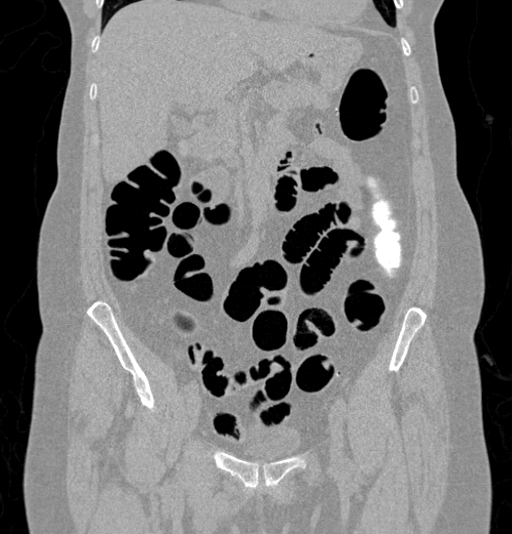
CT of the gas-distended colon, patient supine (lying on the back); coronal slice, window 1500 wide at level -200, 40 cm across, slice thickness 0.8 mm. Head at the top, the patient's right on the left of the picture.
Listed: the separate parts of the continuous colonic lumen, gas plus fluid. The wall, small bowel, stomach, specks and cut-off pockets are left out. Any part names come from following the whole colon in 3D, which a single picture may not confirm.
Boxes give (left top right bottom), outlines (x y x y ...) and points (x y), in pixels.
7 separate pieces of colon lumen.
1. Ascending colon, on the patient's right: outline (161 151 172 156 179 170 176 185 170 189 174 199 170 203 159 199 168 213 148 213 150 218 161 220 150 224 148 229 163 227 165 237 158 250 142 251 148 263 141 273 129 280 120 279 114 274 111 261 121 257 111 251 129 250 108 243 130 235 125 231 109 235 106 231 107 210 118 203 111 196 122 181 140 188 128 176 140 166 166 179 151 162); 2.8 cm wide; gas-filled, no fluid.
2. Sigmoid colon, near the midline: outline (267 260 277 262 284 271 286 281 283 287 269 289 263 285 259 286 258 290 262 296 253 313 243 321 231 317 224 308 224 302 232 284 242 270 252 268 255 263 262 265); 2.5 cm wide; gas-filled, no fluid.
3. Sigmoid colon, near the midline: (253 311 286 350); 2.6 cm wide; no fluid.
4. Sigmoid colon, on the patient's left: (296 355 333 391); 2.3 cm wide; gas-filled, no fluid.
5. Left colic (splenic) flexure, on the patient's left: (340 70 386 139); 3.2 cm wide; filled with gas.
6. Sigmoid-descending junction, on the patient's left: (345 280 384 329); 2.2 cm wide; gas-filled, no fluid.
7. Transverse colon, on the patient's left: outline (369 178 373 179 375 189 388 202 390 217 395 221 394 231 399 234 400 263 392 277 380 273 381 264 376 257 374 239 380 229 372 216 375 199 372 188 368 183); 2.0 cm wide; filled with fluid, tagged (790 HU).